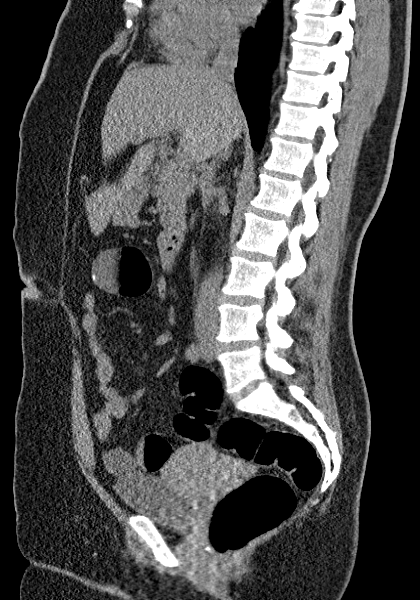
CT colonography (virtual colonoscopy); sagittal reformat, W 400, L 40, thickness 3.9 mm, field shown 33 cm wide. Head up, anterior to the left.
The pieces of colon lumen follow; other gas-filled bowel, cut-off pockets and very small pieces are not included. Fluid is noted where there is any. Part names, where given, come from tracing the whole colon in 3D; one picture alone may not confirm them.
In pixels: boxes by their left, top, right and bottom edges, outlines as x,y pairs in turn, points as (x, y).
Patient prone (lying on the front): fluid settles along the front wall.
The plane lies in the midline. The open lumen of the colon shows in 6 places.
Transverse colon at (l=97, t=246, r=150, b=295): 3.6 cm wide, fluid fills about 45%, not tagged, about 20 HU, up to 21 mm deep, fluid at (l=97, t=247, r=123, b=294). Sigmoid colon at outline (149,436,158,437,161,441,170,447,168,456,157,468,152,470,147,467,145,462,142,465,135,461,138,448,142,444,144,446,146,445,147,437): 2.0 cm wide, 20% of it is fluid, untagged (50 HU), up to 9 mm deep, fluid at (l=135, t=446, r=145, b=465). Sigmoid colon at outline (190,367,202,369,211,374,218,383,220,392,216,407,204,405,202,408,204,413,214,415,209,423,206,421,201,423,200,425,206,431,206,435,202,439,187,436,180,432,175,424,176,418,181,415,192,422,197,419,195,414,186,411,185,403,189,397,197,397,198,392,196,389,189,391,182,389,182,374): 1.7 cm wide. Rectum at outline (260,477,278,479,287,485,294,497,293,509,279,522,253,534,241,545,218,549,212,538,212,526,217,522,216,509,234,491): 3.9 cm wide. Sigmoid colon at outline (239,419,246,420,256,425,261,428,262,431,250,458,241,455,236,445,226,446,223,445,220,440,221,429,229,422): 2.1 cm wide. Sigmoid colon at outline (272,432,300,438,311,447,314,453,312,458,318,461,320,466,319,478,311,487,303,488,294,479,294,474,304,463,303,460,289,469,280,465,281,455,279,453,275,454,272,461,268,463,258,462,257,456,261,447,268,434): 2.1 cm wide.